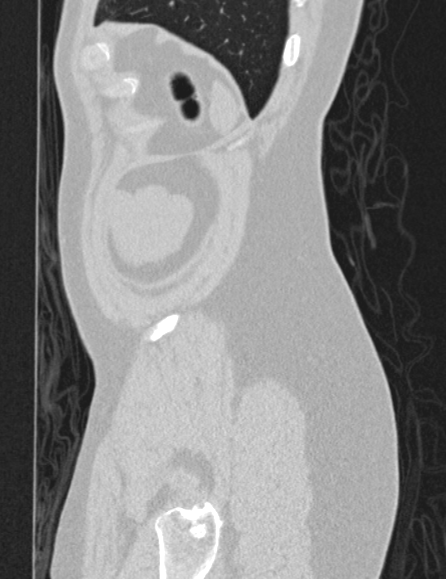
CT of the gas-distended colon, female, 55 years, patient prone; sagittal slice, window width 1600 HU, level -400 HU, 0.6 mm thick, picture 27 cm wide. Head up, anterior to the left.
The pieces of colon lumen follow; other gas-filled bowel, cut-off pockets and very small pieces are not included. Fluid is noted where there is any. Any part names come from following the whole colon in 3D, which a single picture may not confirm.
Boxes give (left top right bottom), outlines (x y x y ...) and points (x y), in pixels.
The plane lies 11 cm left of the midline. Colon lumen: one piece.
1. Descending colon near the splenic flexure: outline (177 76 184 76 192 88 190 97 192 100 196 102 197 105 197 112 196 115 193 117 187 117 183 111 183 105 186 100 177 99 175 95 173 80); 1.1 cm wide.